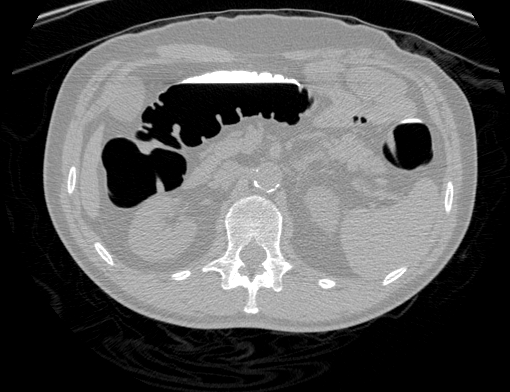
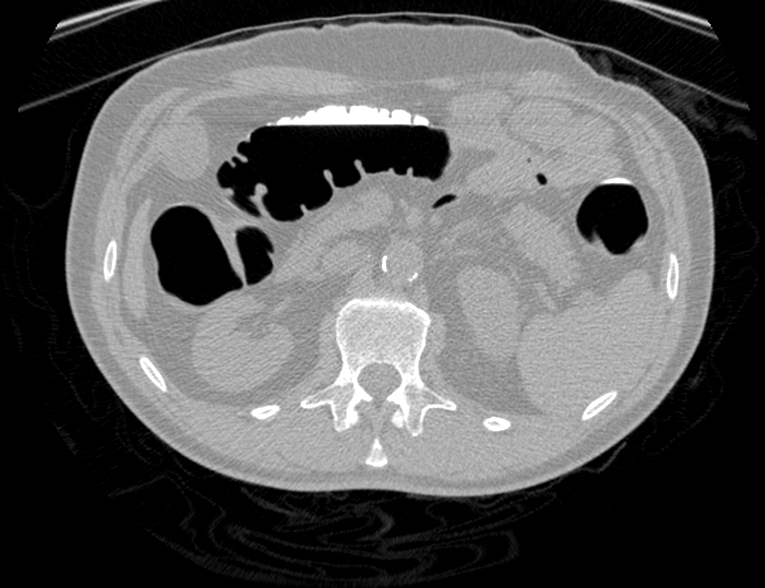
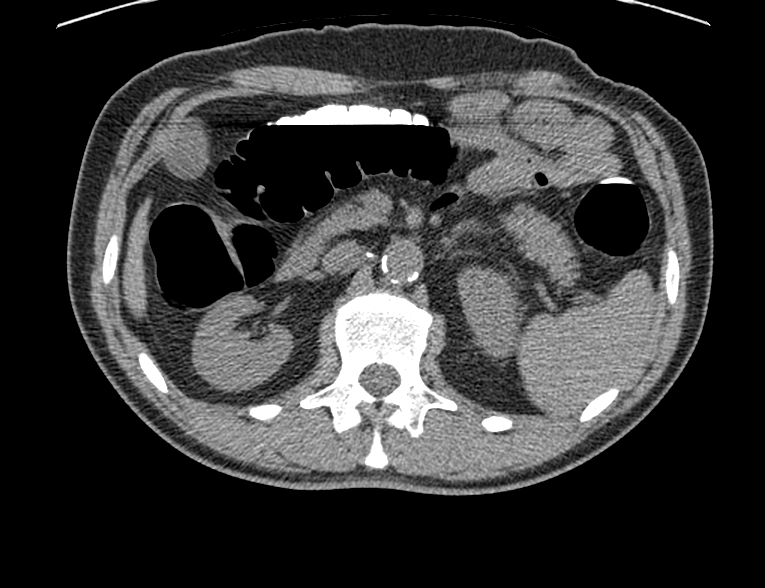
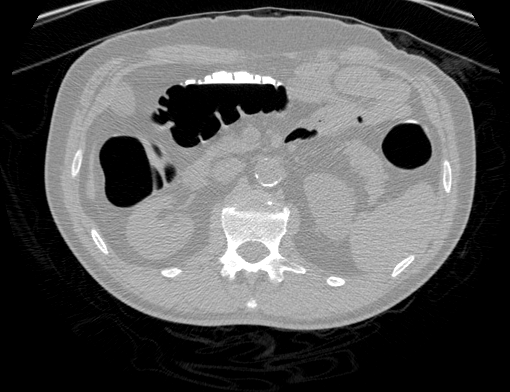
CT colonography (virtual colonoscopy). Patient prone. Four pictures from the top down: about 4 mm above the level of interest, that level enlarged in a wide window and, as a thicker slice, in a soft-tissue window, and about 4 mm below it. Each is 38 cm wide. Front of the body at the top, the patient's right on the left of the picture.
The slice lies about 10 cm above the iliac crests.
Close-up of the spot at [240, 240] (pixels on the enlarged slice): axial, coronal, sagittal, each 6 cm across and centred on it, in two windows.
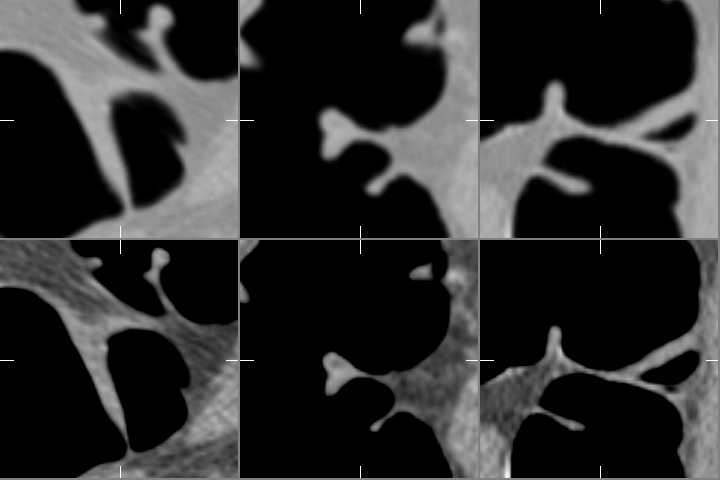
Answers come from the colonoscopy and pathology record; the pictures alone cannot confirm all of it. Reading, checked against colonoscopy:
Probably not a polyp: none was recorded in this colon on CT or at same-day colonoscopy.